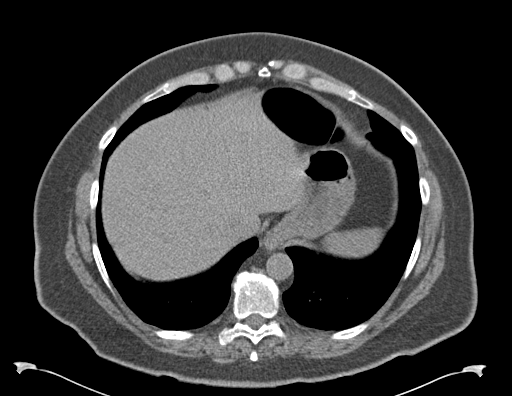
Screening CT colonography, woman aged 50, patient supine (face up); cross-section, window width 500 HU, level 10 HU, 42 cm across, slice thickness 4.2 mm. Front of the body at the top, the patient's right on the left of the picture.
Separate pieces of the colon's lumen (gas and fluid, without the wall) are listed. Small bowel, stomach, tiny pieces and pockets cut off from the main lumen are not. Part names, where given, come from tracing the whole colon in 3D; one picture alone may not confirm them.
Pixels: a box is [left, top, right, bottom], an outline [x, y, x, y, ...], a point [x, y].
The slice lies about 20 cm above the top of the iliac crests. Colon lumen: one piece.
1. Left colic (splenic) flexure running into the transverse colon, on the patient's left: [264, 90, 333, 142]; 3.3 cm wide; filled with gas.